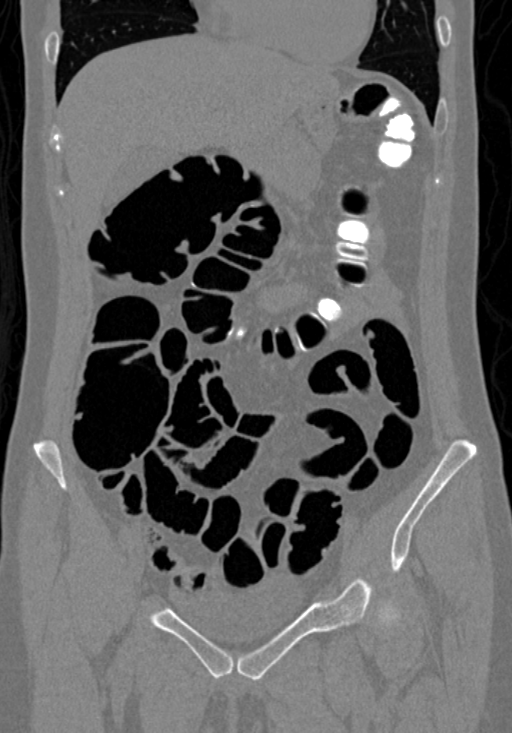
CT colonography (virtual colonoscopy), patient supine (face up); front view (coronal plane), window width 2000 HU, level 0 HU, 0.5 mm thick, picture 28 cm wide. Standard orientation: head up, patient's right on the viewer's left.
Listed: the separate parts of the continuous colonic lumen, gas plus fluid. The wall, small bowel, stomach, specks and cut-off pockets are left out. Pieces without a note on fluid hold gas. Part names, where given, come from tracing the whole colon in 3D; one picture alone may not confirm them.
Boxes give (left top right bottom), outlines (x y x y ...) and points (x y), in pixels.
The open lumen of the colon shows in 16 places.
1. Cecum, on the patient's right: (73 344 168 470); 4.3 cm wide.
2. Right colic (hepatic) flexure, on the patient's right: outline (219 155 238 162 244 181 251 174 258 178 258 197 241 202 226 220 222 220 221 211 213 214 209 220 214 224 214 233 202 251 190 252 188 238 180 240 173 251 185 256 186 265 178 276 170 277 160 270 158 273 165 280 152 283 134 278 131 271 104 273 106 266 90 257 89 244 95 231 111 240 105 219 119 203 165 170 171 180 180 183 184 177 174 165 186 158 202 157 219 176); 3.9 cm wide.
3. Cecum near the ascending colon, on the patient's right: (93 297 158 341); 2.3 cm wide.
4. Transverse colon, on the patient's right: (182 290 232 343); 1.6 cm wide; a trace of fluid.
5. Transverse colon, near the midline: (194 258 248 290); 1.6 cm wide.
6. Transverse colon, near the midline: (219 249 260 270); 0.5 cm wide.
7. Transverse colon near the right colic (hepatic) flexure, near the midline: outline (266 205 270 206 279 224 276 242 268 257 258 257 224 245 223 238 228 234 237 237 242 235 236 230 239 225 246 225 257 231 264 230 264 225 260 223 263 220 262 216 242 220 241 214 245 209); 1.4 cm wide.
8. Transverse colon, near the midline: (262 331 272 352); 0.6 cm wide.
9. Transverse colon, near the midline: (276 331 293 357); 0.8 cm wide.
10. Sigmoid colon, on the patient's left: outline (323 490 339 497 337 501 330 503 331 508 341 506 340 515 335 519 337 532 333 539 320 549 320 559 317 562 302 573 294 573 289 561 293 549 290 538 293 533 306 529 304 523 296 521 301 503 309 493); 1.7 cm wide.
11. Transverse colon, on the patient's left: outline (322 298 331 298 336 301 341 309 341 315 332 321 324 323 325 334 318 344 309 349 303 349 302 347 298 349 292 329 300 317 317 312 318 301); 1.8 cm wide; fluid fills about 55%, tagged bright, near 1380 HU, fluid at (308 298 341 346) and (292 323 312 349).
12. Transverse colon, on the patient's left: (336 221 368 286); 1.6 cm wide; 80% of it is fluid, contrast-tagged, about 1100 HU, fluid at (336 221 368 286).
13. Transverse colon near the splenic flexure, on the patient's left: (340 187 367 214); 1.4 cm wide; almost all gas.
14. Splenic flexure, on the patient's left: (353 85 387 115); 1.3 cm wide.
15. Splenic flexure, on the patient's left: (378 98 400 115); 0.7 cm wide; fluid-filled, almost no gas, contrast-tagged, about 1350 HU.
16. Splenic flexure, on the patient's left: (378 111 413 167); 1.6 cm wide; filled with fluid, tagged (1460 HU).